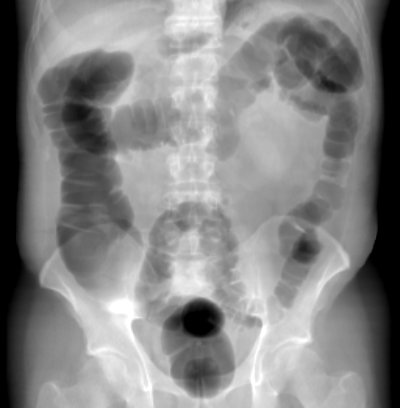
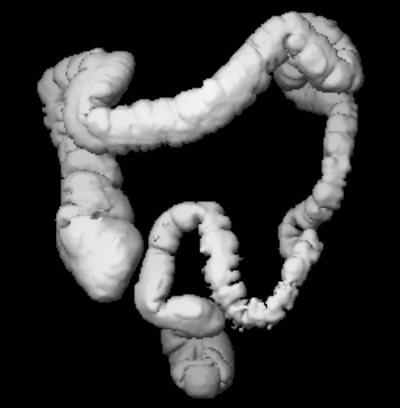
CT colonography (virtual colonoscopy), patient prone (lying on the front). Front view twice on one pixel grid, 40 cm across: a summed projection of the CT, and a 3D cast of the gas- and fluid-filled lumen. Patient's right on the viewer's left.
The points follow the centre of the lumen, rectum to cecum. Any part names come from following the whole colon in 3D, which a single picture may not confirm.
In pixels: boxes by their left, top, right and bottom edges, outlines as x,y pairs in turn, points as (x, y).
Rectum: (209, 388), (190, 362), (187, 332), (195, 321).
Upper rectum or lowest sigmoid colon: (195, 321), (210, 311), (209, 318).
Sigmoid colon: (209, 318), (191, 313), (156, 308), (153, 271), (159, 233), (190, 214), (213, 233), (220, 271), (233, 306), (268, 317), (292, 287), (304, 254), (309, 246).
Junction of the sigmoid and descending colon: (309, 246), (289, 249), (298, 218), (313, 213).
Descending colon: (313, 213), (329, 187), (335, 154), (343, 122), (332, 100), (305, 91), (289, 70), (296, 58).
Splenic flexure: (296, 58), (321, 35), (343, 65), (343, 76).
Transverse colon: (343, 76), (315, 62), (290, 33), (256, 48), (240, 84), (213, 112), (177, 127), (138, 132), (99, 136), (86, 105), (106, 73), (106, 69).
Hepatic flexure: (106, 69), (87, 78), (67, 95).
Ascending colon: (67, 95), (82, 129), (82, 161), (92, 196), (85, 234), (85, 244).
Upper cecum or lowest ascending colon: (85, 244), (73, 256).
Cecum: (73, 256), (105, 253).
The colon measures 184 cm along its middle. It holds 2,090 mL of gas and 240 mL of fluid. The largest share of the fluid, 90 mL, is in the transverse colon. The lumen is widest in the ascending colon (4.3 cm). Above the top of the iliac crests, the splenic flexure rises 18 cm and the hepatic flexure 13 cm.